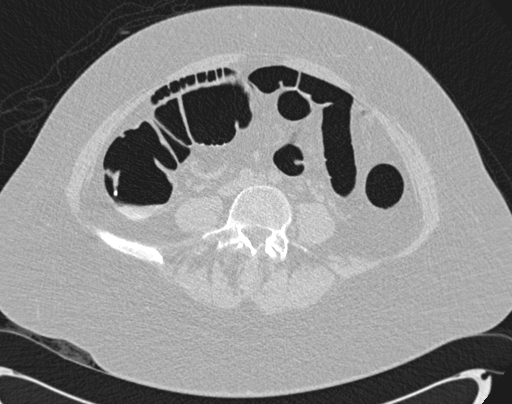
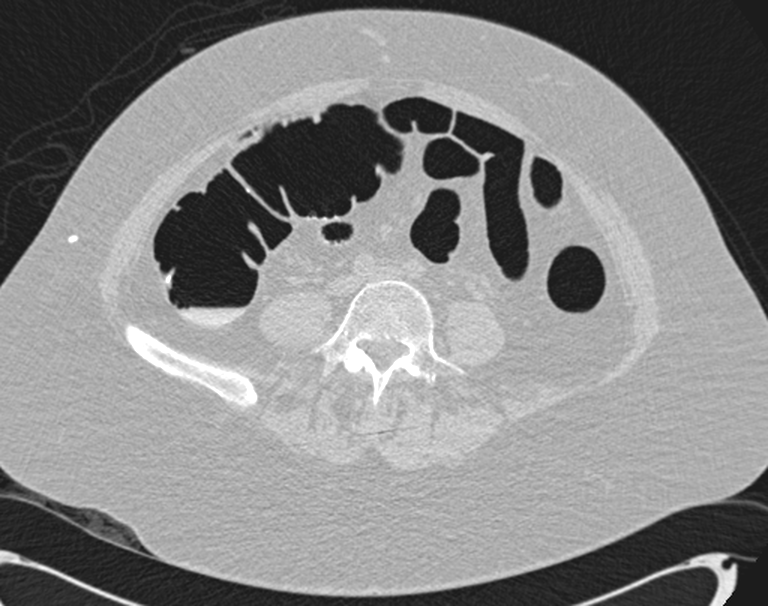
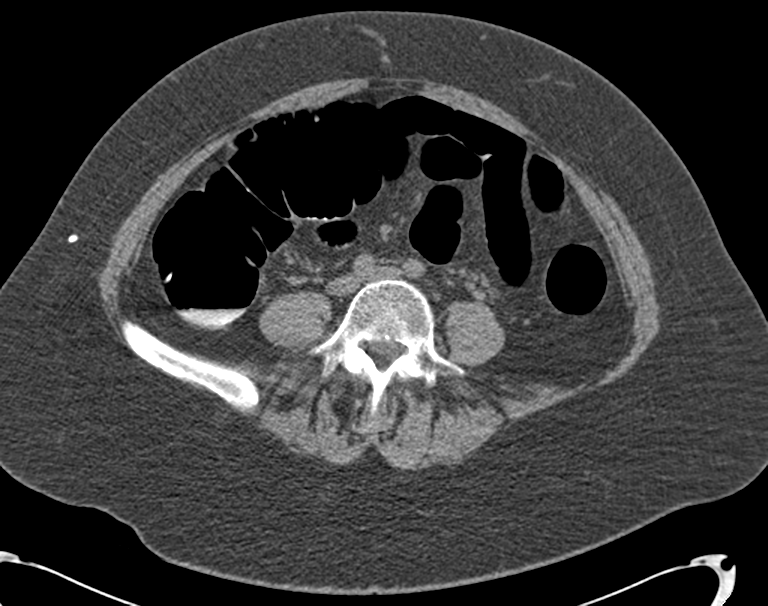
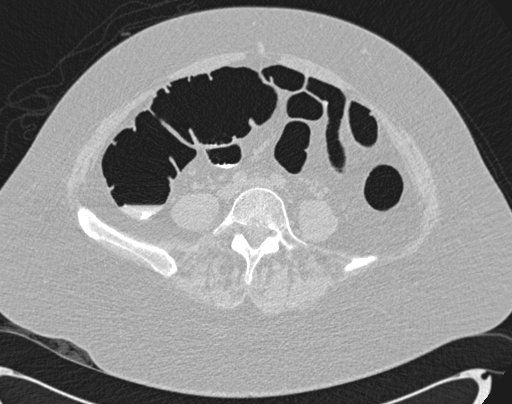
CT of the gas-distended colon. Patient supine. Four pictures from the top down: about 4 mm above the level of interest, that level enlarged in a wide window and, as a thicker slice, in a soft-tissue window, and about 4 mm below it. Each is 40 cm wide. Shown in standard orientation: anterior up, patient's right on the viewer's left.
Level: about 1 cm below the top of the iliac crests.
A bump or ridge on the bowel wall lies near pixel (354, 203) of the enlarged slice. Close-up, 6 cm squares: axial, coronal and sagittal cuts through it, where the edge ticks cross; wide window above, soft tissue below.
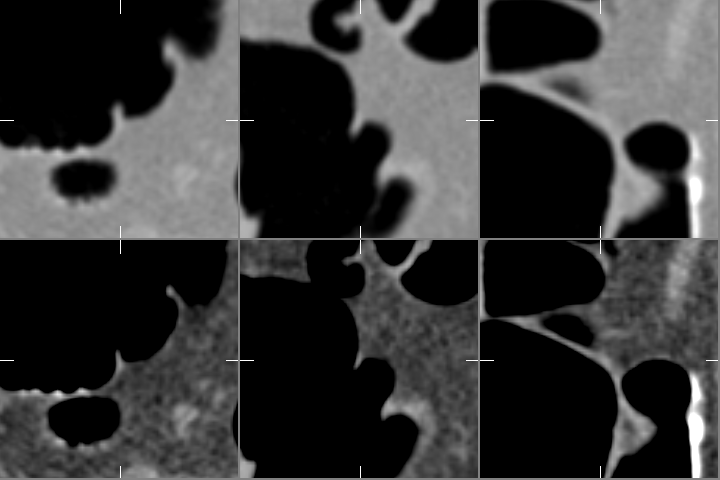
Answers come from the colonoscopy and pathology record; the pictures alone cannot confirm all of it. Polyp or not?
No polyp was recorded on CT or at colonoscopy, so this is likely a fold or residue.